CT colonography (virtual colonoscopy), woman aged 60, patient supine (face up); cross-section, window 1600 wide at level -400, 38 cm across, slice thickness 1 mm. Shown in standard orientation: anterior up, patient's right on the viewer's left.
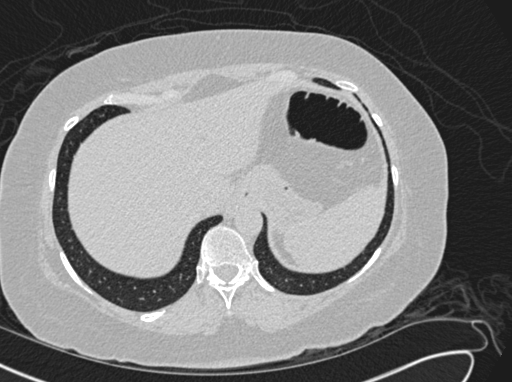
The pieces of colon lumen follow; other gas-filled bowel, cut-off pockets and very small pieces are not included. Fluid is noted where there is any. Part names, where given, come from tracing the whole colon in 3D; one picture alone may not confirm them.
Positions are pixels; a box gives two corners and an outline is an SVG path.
Height: about 16 cm above the iliac crests. The open lumen of the colon shows in one place.
Splenic flexure, on the patient's left, at x1=288 y1=92 x2=366 y2=148: 3.0 cm wide.